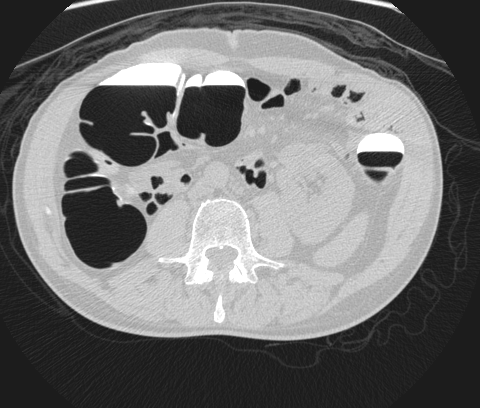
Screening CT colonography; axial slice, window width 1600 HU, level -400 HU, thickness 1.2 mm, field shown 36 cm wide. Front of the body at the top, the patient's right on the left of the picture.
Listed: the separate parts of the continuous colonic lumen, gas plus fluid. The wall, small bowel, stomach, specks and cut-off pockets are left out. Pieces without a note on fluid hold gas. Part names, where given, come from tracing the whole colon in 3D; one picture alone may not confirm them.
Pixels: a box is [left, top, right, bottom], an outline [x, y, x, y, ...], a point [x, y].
Patient prone (lying on the front): fluid settles along the anterior wall.
Height: about 3 cm above the iliac crests. 6 separate pieces of colon lumen.
1. Ascending colon, on the patient's right: [62, 187, 146, 267]; 4.6 cm wide.
2. Ascending colon, on the patient's right: [65, 153, 96, 176]; 1.4 cm wide.
3. Ascending colon, on the patient's right: [65, 177, 108, 189]; 0.7 cm wide.
4. Transverse colon, on the patient's right: outline [145, 63, 175, 64, 182, 80, 195, 75, 203, 79, 217, 71, 237, 75, 243, 82, 244, 94, 236, 136, 225, 144, 211, 145, 204, 132, 193, 138, 181, 134, 177, 120, 186, 89, 182, 85, 174, 88, 174, 107, 165, 112, 163, 126, 157, 126, 143, 109, 142, 122, 153, 131, 128, 134, 154, 139, 154, 150, 144, 162, 122, 164, 92, 146, 80, 130, 81, 123, 94, 124, 80, 116, 84, 99, 121, 70]; 4.2 cm wide; fluid fills about 20%, contrast-tagged, about 1100 HU, up to 20 mm deep, fluid at [99, 63, 243, 89].
5. Descending colon, on the patient's left: [358, 133, 403, 165]; 2.4 cm wide; 60% of it is fluid, tagged bright, near 1140 HU, up to 16 mm deep, fluid at [358, 133, 403, 153].
6. Descending colon, on the patient's left: [367, 171, 384, 178]; 0.5 cm wide.